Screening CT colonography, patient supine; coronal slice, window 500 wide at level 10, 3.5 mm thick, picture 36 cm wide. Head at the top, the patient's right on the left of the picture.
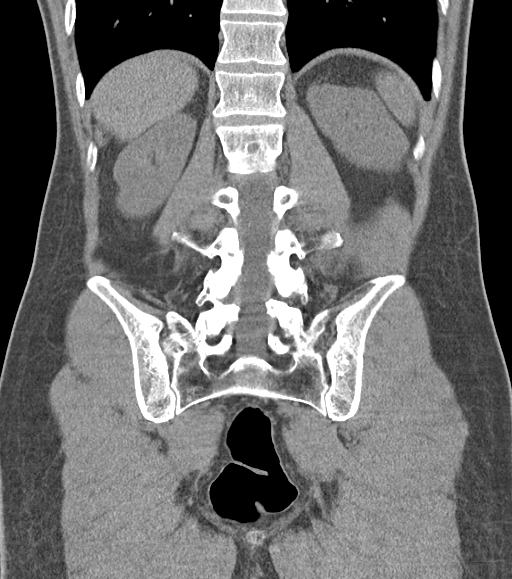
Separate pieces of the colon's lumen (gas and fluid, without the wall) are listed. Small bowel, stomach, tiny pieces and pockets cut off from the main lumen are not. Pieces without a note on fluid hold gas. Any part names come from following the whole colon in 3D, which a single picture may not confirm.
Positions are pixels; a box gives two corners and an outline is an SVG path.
The open lumen of the colon shows in one place.
1. Rectum near the sigmoid colon, near the midline: outline M246 410H258L266 417L278 467L296 494L280 510L267 509L257 496L252 502L253 517L240 519L220 513L211 490L230 464L259 477L270 476L266 469L237 459L229 445L233 424Z; 3.0 cm wide.